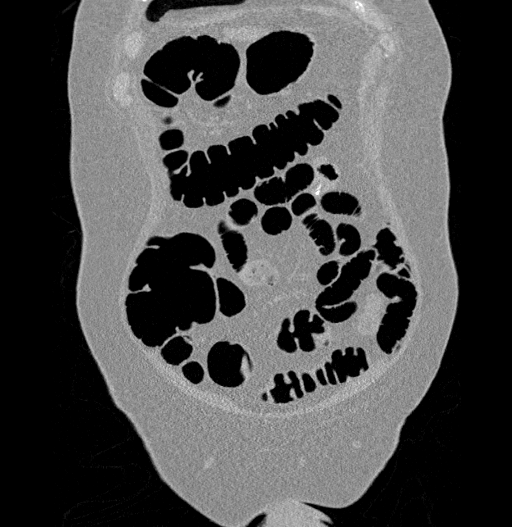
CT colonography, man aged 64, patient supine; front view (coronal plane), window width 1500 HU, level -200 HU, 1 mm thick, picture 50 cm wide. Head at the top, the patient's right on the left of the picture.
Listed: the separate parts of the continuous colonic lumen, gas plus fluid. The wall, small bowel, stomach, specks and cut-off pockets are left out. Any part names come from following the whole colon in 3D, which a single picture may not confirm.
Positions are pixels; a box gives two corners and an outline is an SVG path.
The open lumen of the colon shows in 13 places.
1. Loop of colon, on the patient's right: x1=126 y1=233 x2=215 y2=346; 5.5 cm wide; no fluid.
2. Loop of colon, on the patient's right: x1=141 y1=35 x2=239 y2=106; 3.7 cm wide; gas-filled, no fluid.
3. Loop of colon, on the patient's right: x1=160 y1=129 x2=182 y2=149; 1.8 cm wide; filled with gas.
4. Loop of colon, on the patient's right: outline M181 150L186 152V159L177 168L172 169L170 174L169 168L164 163V158L172 152H177Z; 1.6 cm wide; gas only.
5. Loop of colon, across the midline: outline M318 100L338 116L326 129L312 119L322 138L306 142L304 154L294 150L283 168L273 165L271 175H255L250 188L238 186L232 196L223 190L216 204L203 196L200 206H186L184 193L179 200L173 197L170 177L185 166L184 175L191 174L194 152H203L210 164V147L221 145L230 155L229 143L244 136L255 145L257 126L270 130L272 123L277 129L276 116L288 119V111L298 116L300 105Z; 3.5 cm wide; filled with gas.
6. Loop of colon, on the patient's right: x1=208 y1=342 x2=246 y2=386; 3.2 cm wide; no fluid.
7. Loop of colon, near the midline: x1=216 y1=97 x2=228 y2=105; 0.5 cm wide; gas-filled, no fluid.
8. Loop of colon, on the patient's left: outline M290 371L294 373L295 377L298 380L299 388L302 393L301 397L297 396L295 388L292 386L289 388L288 391V397L292 399L284 402H277L275 401V398L273 397L274 395L271 392V390L276 386L274 379L275 375L281 374L283 383L291 384L292 380L289 376Z; 1.5 cm wide; gas only.
9. Loop of colon, on the patient's left: outline M305 310L309 313L307 318L308 322L313 320L314 315L323 321L320 325L323 331L309 333L313 343L311 350H303L300 347L299 338L294 336L292 338L295 348L293 351H287L280 347L277 341L282 331L283 322L285 319L288 320L287 330L291 334L293 333L295 330L294 317L299 311Z; 1.6 cm wide; gas only.
10. Loop of colon, on the patient's left: x1=302 y1=374 x2=314 y2=391; 0.9 cm wide; no fluid.
11. Loop of colon, on the patient's left: x1=317 y1=369 x2=326 y2=384; 0.6 cm wide; filled with gas.
12. Loop of colon, on the patient's left: outline M346 348H352V355L356 357L358 355L357 349L361 348L364 352L367 368L364 369L362 366L360 367L358 374L354 376L346 374L345 380L342 382H340L336 370L333 368L331 370L335 383H331L327 375L325 364L327 362L330 365L332 363V355L336 350H339L341 355L344 356L346 354Z; 1.9 cm wide; no fluid.
13. Loop of colon, on the patient's left: x1=328 y1=95 x2=340 y2=107; 0.6 cm wide; gas-filled, no fluid.